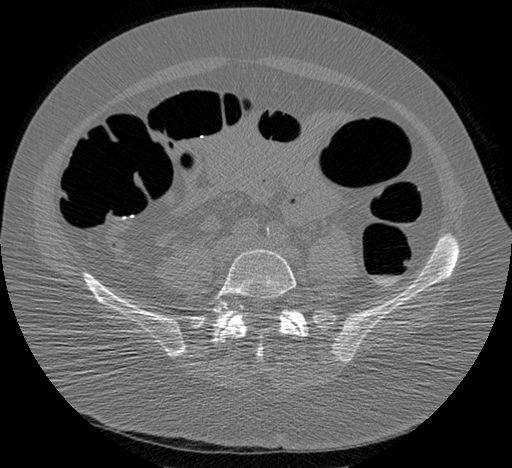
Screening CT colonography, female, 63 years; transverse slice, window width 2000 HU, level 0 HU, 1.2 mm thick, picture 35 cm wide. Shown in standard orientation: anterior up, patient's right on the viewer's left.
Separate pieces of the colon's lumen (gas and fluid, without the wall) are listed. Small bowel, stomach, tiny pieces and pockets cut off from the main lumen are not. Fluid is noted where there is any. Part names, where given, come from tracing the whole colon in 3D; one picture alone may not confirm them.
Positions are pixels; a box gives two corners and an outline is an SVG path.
The fluid lies against the posterior wall of the bowel, so the patient is supine (face up).
The slice lies about 2 cm below the iliac crests. Colon lumen: 6 pieces.
Loop of colon, on the patient's right, at x1=60 y1=114 x2=172 y2=227: 4.5 cm wide, gas, with bright residue at its wall. Loop of colon, on the patient's right, at x1=148 y1=90 x2=221 y2=139: 3.1 cm wide. Loop of colon, near the midline, at x1=224 y1=94 x2=240 y2=124: 1.1 cm wide. Loop of colon, on the patient's left, at x1=320 y1=118 x2=410 y2=187: 4.4 cm wide. Loop of colon, on the patient's left, at x1=363 y1=224 x2=410 y2=286: 3.0 cm wide, 15% of it is fluid, tagged bright, near 270 HU, up to 10 mm deep, fluid at x1=370 y1=273 x2=403 y2=286. Loop of colon, on the patient's left, at x1=371 y1=182 x2=421 y2=221: 2.6 cm wide.